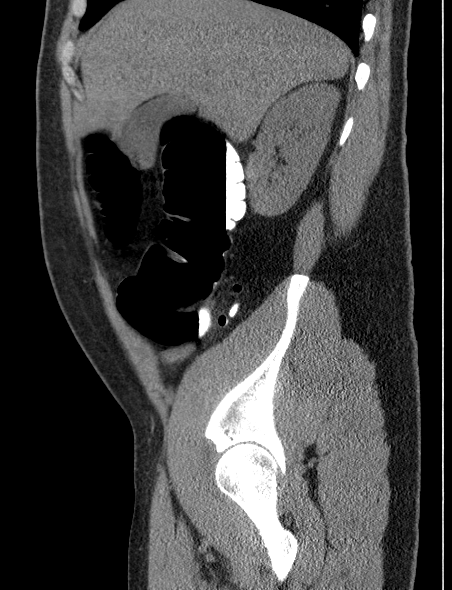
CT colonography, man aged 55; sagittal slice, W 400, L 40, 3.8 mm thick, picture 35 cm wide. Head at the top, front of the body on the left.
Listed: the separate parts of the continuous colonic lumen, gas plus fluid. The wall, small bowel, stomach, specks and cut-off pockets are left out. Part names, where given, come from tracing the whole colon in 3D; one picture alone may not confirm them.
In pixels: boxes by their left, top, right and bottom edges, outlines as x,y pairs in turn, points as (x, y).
The fluid lies against the back wall of the bowel, so the patient is supine.
The plane lies 8 cm right of the midline. 4 separate pieces of colon lumen.
| Part | Place | Width | Content |
| --- | --- | --- | --- |
| transverse colon | outline (93,140,111,145,134,174,135,210,128,224,108,221,119,217,105,213,109,209,105,206,108,203,102,200,101,195,116,193,119,190,115,187,99,190,92,182,91,179,96,174,90,172,90,157,111,154,107,151,93,151,90,148) | 2.5 cm | gas only |
| transverse colon | (l=109, t=226, r=130, b=240) | 1.1 cm | gas only |
| stretch from the ascending colon to the cecum | outline (197,125,226,141,238,156,245,210,240,218,231,220,230,229,223,231,227,243,220,253,220,268,215,279,209,281,207,291,200,291,171,311,172,315,202,315,202,332,189,334,178,342,162,342,145,333,122,312,119,288,125,280,139,276,145,256,155,246,159,247,154,251,156,255,177,265,194,266,166,244,173,238,167,234,158,237,157,229,164,221,196,223,189,215,165,209,166,172,171,168,164,165,163,156,169,145) | 5.7 cm | about 10% fluid, contrast-tagged, about 730 HU, up to 18 mm deep, fluid at (l=223, t=141, r=245, b=230) and (l=197, t=315, r=205, b=333) |
| hepatic flexure | outline (178,119,191,120,192,122,187,124,167,140,163,141,163,135,167,125,169,125,174,120) | 0.9 cm | filled with gas |